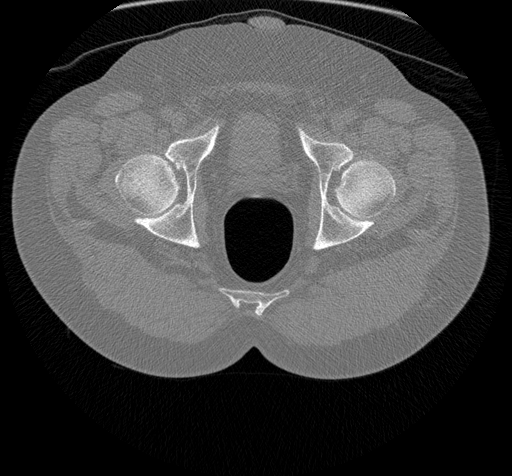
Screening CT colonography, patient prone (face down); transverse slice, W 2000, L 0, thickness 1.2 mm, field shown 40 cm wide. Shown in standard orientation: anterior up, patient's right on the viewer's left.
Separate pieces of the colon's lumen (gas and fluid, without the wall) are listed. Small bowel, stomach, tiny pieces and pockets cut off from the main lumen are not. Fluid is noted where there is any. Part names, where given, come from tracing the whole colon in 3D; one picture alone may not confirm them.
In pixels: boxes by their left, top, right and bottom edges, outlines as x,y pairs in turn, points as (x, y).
Level: about 13 cm below the iliac crests. The open lumen of the colon shows in one place.
| Part | Side | Place | Width | Content |
| --- | --- | --- | --- | --- |
| rectum | near the midline | (l=225, t=193, r=292, b=281) | 5.3 cm | almost all gas |
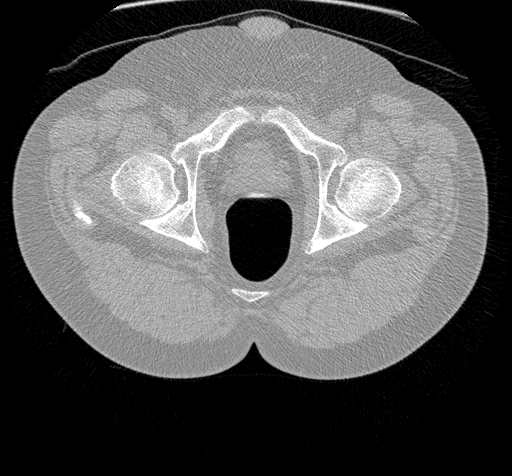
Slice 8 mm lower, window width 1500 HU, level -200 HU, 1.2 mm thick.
The open lumen of the colon shows in one place.
| Part | Side | Place | Width | Content |
| --- | --- | --- | --- | --- |
| rectum | near the midline | (l=226, t=193, r=291, b=280) | 4.9 cm | fluid fills about 5%, about 140 HU, up to 5 mm deep, fluid at (l=241, t=193, r=276, b=199) |
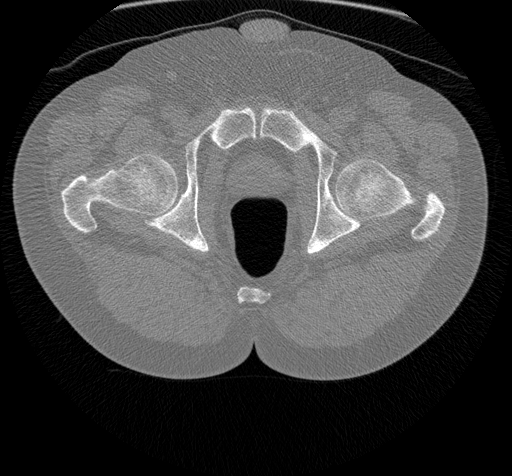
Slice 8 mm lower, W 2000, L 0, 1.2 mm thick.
The open lumen of the colon shows in one place.
| Part | Side | Place | Width |
| --- | --- | --- | --- |
| rectum | near the midline | (l=231, t=199, r=286, b=276) | 3.9 cm |